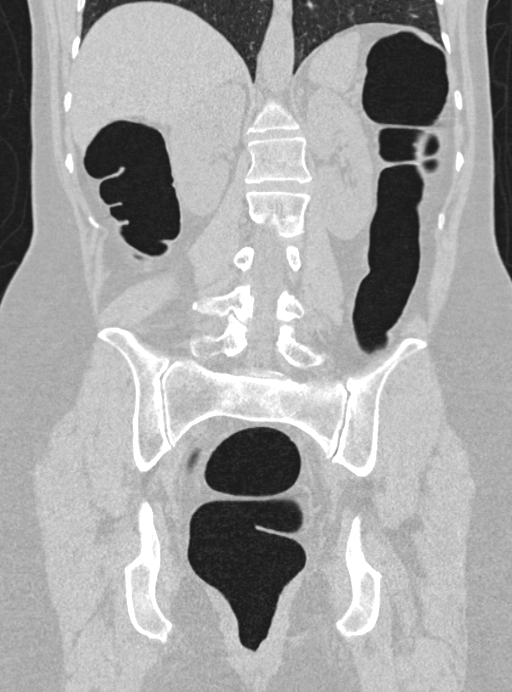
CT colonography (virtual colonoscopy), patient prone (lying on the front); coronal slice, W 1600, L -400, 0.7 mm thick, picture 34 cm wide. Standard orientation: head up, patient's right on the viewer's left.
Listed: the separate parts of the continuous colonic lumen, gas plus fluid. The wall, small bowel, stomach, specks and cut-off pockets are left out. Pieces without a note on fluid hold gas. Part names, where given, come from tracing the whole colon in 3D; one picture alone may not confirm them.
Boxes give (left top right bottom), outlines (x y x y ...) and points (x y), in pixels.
The open lumen of the colon shows in 7 places.
1. Colonic loop, on the patient's right: outline (121 120 156 130 164 142 179 228 172 239 159 241 166 247 158 254 140 251 125 239 122 226 130 221 114 217 110 209 123 203 107 203 100 194 102 182 117 178 126 168 120 166 115 172 97 178 85 167 91 142 105 126); 3.5 cm wide.
2. Colonic loop, across the midline: outline (215 501 285 501 294 503 300 512 299 526 288 532 254 524 256 530 295 541 305 557 304 565 278 593 266 635 254 650 242 644 239 621 228 598 196 573 188 557 193 514 205 503); 5.0 cm wide.
3. Colonic loop, near the midline: (205 428 299 495); 4.4 cm wide.
4. Colonic loop, on the patient's left: outline (397 165 414 165 422 182 415 207 418 267 400 314 384 333 386 340 370 350 358 340 353 314 360 285 371 270 370 230 378 206 380 175 384 169); 3.3 cm wide.
5. Colonic loop, on the patient's left: (363 32 447 124); 5.3 cm wide.
6. Colonic loop, on the patient's left: (380 129 419 161); 2.1 cm wide.
7. Colonic loop, on the patient's left: (426 137 437 153); 0.6 cm wide.